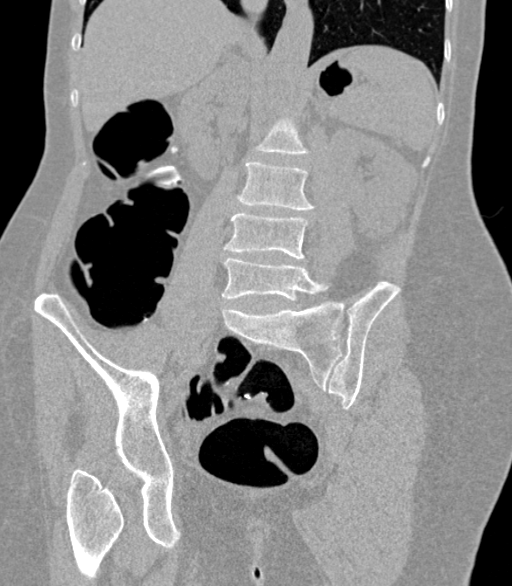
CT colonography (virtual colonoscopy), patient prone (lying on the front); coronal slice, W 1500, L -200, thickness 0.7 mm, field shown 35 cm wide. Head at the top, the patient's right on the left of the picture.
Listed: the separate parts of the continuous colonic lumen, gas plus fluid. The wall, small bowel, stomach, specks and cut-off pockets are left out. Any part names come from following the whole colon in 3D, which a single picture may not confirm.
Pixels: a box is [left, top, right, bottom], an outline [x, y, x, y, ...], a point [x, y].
6 separate pieces of colon lumen.
1. Colon, on the patient's right: outline [161, 166, 173, 166, 179, 179, 176, 184, 152, 184, 165, 191, 180, 188, 188, 202, 180, 231, 165, 229, 176, 240, 176, 246, 171, 248, 168, 274, 153, 278, 163, 291, 149, 316, 144, 312, 139, 322, 108, 327, 92, 316, 86, 298, 73, 281, 71, 270, 75, 261, 86, 286, 90, 288, 93, 283, 89, 270, 93, 264, 83, 262, 77, 253, 77, 233, 85, 222, 99, 214, 113, 227, 108, 208, 119, 200, 122, 205, 132, 206, 130, 189, 147, 184, 151, 172]; 4.7 cm wide; about 5% fluid, contrast-tagged, about 340 HU, fluid at [149, 166, 179, 184].
2. Colon, on the patient's right: outline [145, 101, 155, 101, 162, 106, 170, 119, 171, 134, 165, 139, 167, 145, 159, 155, 149, 160, 139, 159, 134, 171, 125, 177, 97, 155, 93, 143, 109, 119, 119, 112, 128, 112, 128, 106]; 3.5 cm wide; gas only.
3. Colon, on the patient's right: outline [196, 375, 198, 375, 195, 385, 196, 393, 199, 394, 202, 387, 209, 384, 211, 392, 217, 395, 220, 399, 222, 406, 221, 412, 216, 412, 214, 402, 212, 401, 210, 404, 209, 415, 201, 419, 190, 417, 187, 401, 191, 394, 190, 382]; 1.6 cm wide; filled with gas.
4. Colon, across the midline: [199, 419, 317, 486]; 3.9 cm wide; no fluid.
5. Colon, near the midline: outline [229, 337, 238, 340, 250, 357, 242, 371, 225, 380, 219, 381, 214, 373, 215, 367, 217, 364, 223, 363, 227, 356, 224, 352, 220, 351, 218, 347, 222, 339]; 1.5 cm wide; gas only.
6. Colon, near the midline: outline [261, 361, 262, 363, 268, 361, 274, 364, 285, 375, 293, 395, 293, 403, 287, 410, 275, 410, 271, 402, 267, 400, 269, 396, 267, 391, 260, 390, 254, 394, 246, 391, 242, 394, 242, 397, 238, 394, 242, 382, 252, 368]; 2.0 cm wide; gas only.